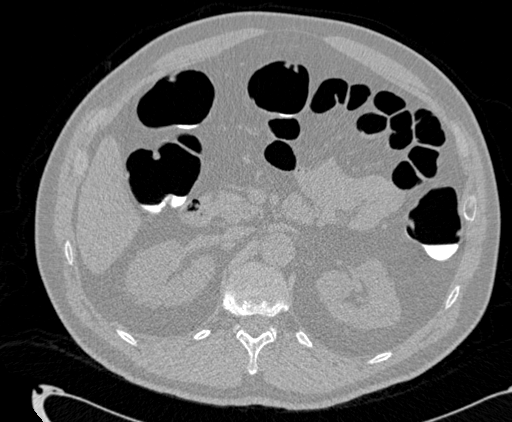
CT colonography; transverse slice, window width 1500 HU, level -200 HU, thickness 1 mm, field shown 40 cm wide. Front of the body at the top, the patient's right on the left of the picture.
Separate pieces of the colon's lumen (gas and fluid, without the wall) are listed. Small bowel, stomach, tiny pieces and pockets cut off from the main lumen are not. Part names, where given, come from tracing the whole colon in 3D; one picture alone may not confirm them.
In pixels: boxes by their left, top, right and bottom edges, outlines as x,y pairs in turn, points as (x, y).
Patient supine (face up): fluid settles along the back wall.
The slice lies about 14 cm above the top of the iliac crests. The open lumen of the colon shows in 5 places.
1. Right colic (hepatic) flexure running into the ascending colon, on the patient's right: (l=127, t=143, r=199, b=212); 3.7 cm wide; fluid fills about 10%, contrast-tagged, about 750 HU, fluid at (l=142, t=193, r=184, b=212).
2. Transverse colon near the right colic (hepatic) flexure, on the patient's right: (l=137, t=71, r=213, b=126); 3.6 cm wide; gas-filled; some tagged residue lies along the wall.
3. Right colic (hepatic) flexure, on the patient's right: (l=178, t=135, r=200, b=152); 0.9 cm wide; filled with gas.
4. Transverse colon, near the midline: (l=248, t=62, r=308, b=113); 3.5 cm wide; gas, with bright residue at its wall.
5. Descending colon, on the patient's left: (l=407, t=187, r=459, b=260); 3.4 cm wide; fluid fills about 15%, tagged bright, near 940 HU, up to 15 mm deep, fluid at (l=423, t=242, r=458, b=260).
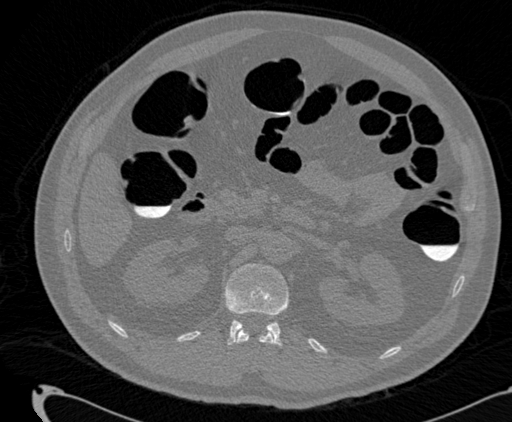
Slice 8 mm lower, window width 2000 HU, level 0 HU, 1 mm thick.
The open lumen of the colon shows in 5 places.
1. Ascending colon near the right colic (hepatic) flexure, on the patient's right: (l=121, t=152, r=185, b=218); 3.7 cm wide; fluid fills about 15%, contrast-tagged, about 910 HU, up to 12 mm deep, fluid at (l=133, t=203, r=169, b=218).
2. Transverse colon, on the patient's right: outline (175,71,187,75,187,83,205,95,204,114,199,119,191,113,184,116,183,125,172,136,143,131,133,121,135,105,158,78); 3.7 cm wide; gas only.
3. Right colic (hepatic) flexure, on the patient's right: outline (174,150,185,152,191,156,195,163,195,172,192,177,189,176,170,157,169,152); 1.2 cm wide; gas only.
4. Transverse colon, near the midline: (l=245, t=59, r=303, b=111); 3.7 cm wide; gas-filled; some tagged residue lies along the wall.
5. Descending colon, on the patient's left: (l=403, t=205, r=458, b=262); 3.2 cm wide; 20% of it is fluid, contrast-tagged, about 950 HU, up to 16 mm deep, fluid at (l=422, t=243, r=458, b=262).
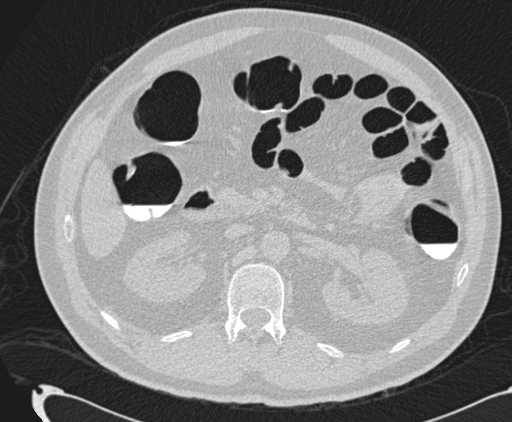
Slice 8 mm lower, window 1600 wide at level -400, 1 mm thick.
Colon lumen: 4 pieces.
1. Ascending colon near the right colic (hepatic) flexure, on the patient's right: (l=113, t=153, r=181, b=220); 3.7 cm wide; about 20% fluid, tagged bright, near 860 HU, up to 14 mm deep, fluid at (l=124, t=203, r=169, b=220).
2. Transverse colon, on the patient's right: (l=136, t=71, r=200, b=140); 4.5 cm wide; gas, with bright residue at its wall.
3. Transverse colon, near the midline: (l=234, t=56, r=300, b=109); 3.3 cm wide; gas-filled; some tagged residue lies along the wall.
4. Descending colon, on the patient's left: (l=411, t=205, r=456, b=257); 3.0 cm wide; fluid fills about 25%, tagged bright, near 920 HU, up to 12 mm deep, fluid at (l=422, t=242, r=455, b=257).